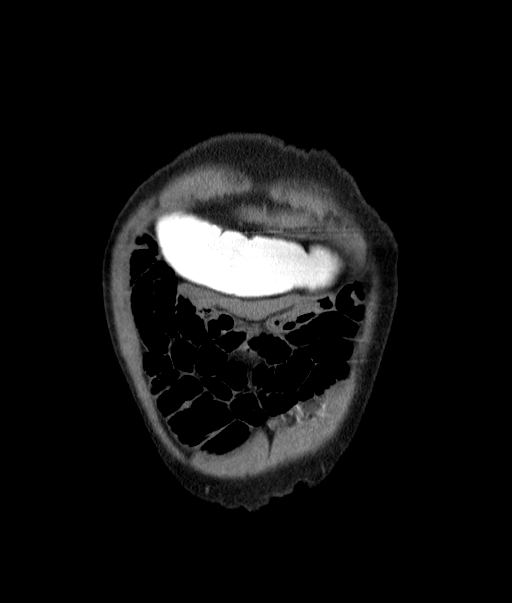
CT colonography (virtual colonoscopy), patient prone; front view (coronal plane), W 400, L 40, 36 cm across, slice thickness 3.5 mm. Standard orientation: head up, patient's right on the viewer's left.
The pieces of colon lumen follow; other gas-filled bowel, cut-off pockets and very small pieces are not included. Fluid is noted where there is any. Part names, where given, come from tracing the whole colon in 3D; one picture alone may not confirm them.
Pixels: a box is [left, top, right, bottom], an outline [x, y, x, y, ...], a point [x, y].
The open lumen of the colon shows in 4 places.
Colonic loop, across the midline, at outline [173, 215, 192, 216, 247, 238, 283, 240, 307, 250, 324, 248, 340, 265, 324, 286, 294, 287, 268, 295, 224, 293, 182, 277, 166, 261, 156, 226, 161, 218]: 4.2 cm wide, filled with fluid, tagged (280 HU). Colonic loop, on the patient's right, at outline [187, 378, 192, 378, 197, 382, 199, 386, 198, 392, 190, 397, 184, 397, 178, 405, 174, 406, 174, 409, 165, 414, 160, 406, 160, 398, 168, 393, 170, 390, 172, 390, 178, 383]: 1.3 cm wide. Colonic loop, on the patient's right, at outline [206, 394, 210, 396, 210, 398, 207, 399, 208, 403, 224, 405, 220, 411, 229, 413, 232, 418, 222, 425, 201, 432, 192, 439, 190, 437, 185, 440, 182, 438, 185, 431, 182, 428, 179, 429, 180, 431, 177, 430, 174, 423, 177, 424, 178, 422, 171, 420, 178, 414, 185, 413, 182, 414, 185, 419, 179, 422, 183, 427, 185, 423, 190, 427, 192, 421, 189, 421, 188, 419, 193, 420, 195, 418, 194, 411, 196, 410, 199, 413, 202, 412, 204, 415, 206, 414, 204, 407, 200, 404, 197, 404, 195, 407, 194, 404, 200, 398, 205, 397]: 1.3 cm wide. Colonic loop, near the midline, at outline [235, 422, 243, 424, 246, 427, 242, 430, 243, 431, 239, 438, 237, 438, 233, 442, 225, 443, 222, 445, 216, 445, 213, 443, 212, 445, 208, 445, 212, 440, 220, 436, 223, 431, 229, 431, 230, 430, 228, 428, 232, 424, 233, 427]: 0.8 cm wide.